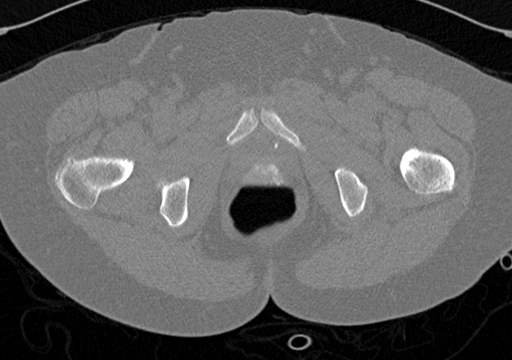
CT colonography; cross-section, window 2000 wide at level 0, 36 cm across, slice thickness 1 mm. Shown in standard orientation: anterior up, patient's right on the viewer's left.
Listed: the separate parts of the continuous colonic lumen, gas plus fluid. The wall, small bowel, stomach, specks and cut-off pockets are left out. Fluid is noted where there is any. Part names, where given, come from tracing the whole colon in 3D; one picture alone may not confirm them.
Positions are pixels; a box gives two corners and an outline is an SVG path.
Position: prone, as the fluid layers on the front side.
The slice lies about 15 cm below the iliac crests. Colon lumen: one piece.
1. Rectum, near the midline: x1=230 y1=161 x2=294 y2=232; 3.5 cm wide; 30% of it is fluid, about 200 HU, up to 20 mm deep, fluid at x1=245 y1=161 x2=290 y2=189.